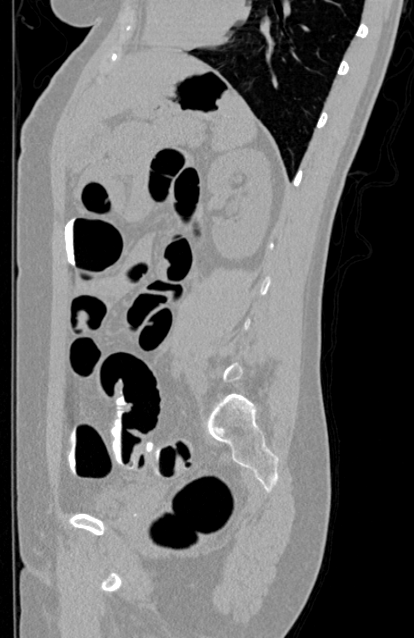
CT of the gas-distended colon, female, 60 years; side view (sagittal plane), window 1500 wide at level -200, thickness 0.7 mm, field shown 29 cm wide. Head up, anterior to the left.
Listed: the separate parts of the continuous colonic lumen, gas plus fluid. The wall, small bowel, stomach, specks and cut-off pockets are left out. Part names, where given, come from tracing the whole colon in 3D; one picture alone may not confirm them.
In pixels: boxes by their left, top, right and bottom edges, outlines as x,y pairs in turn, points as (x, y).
Patient prone: fluid settles along the anterior wall.
The plane lies 4 cm left of the midline. The open lumen of the colon shows in 6 places.
Transverse colon at (l=64, t=219, r=122, b=270): 3.5 cm wide, 15% of it is fluid, contrast-tagged, about 1470 HU, up to 9 mm deep, fluid at (l=64, t=221, r=76, b=266). Sigmoid colon at (l=69, t=426, r=110, b=477): 2.7 cm wide, fluid fills about 15%, tagged bright, near 620 HU, up to 6 mm deep, fluid at (l=69, t=429, r=76, b=472). Sigmoid colon at outline (115,353,130,354,143,362,155,379,159,397,154,427,145,433,134,427,125,429,139,438,132,445,125,463,117,460,111,430,118,418,117,412,128,413,133,403,116,402,124,395,121,377,115,381,111,395,104,390,101,382,103,363): 2.2 cm wide, about 15% fluid, contrast-tagged, about 720 HU, fluid at (l=116, t=396, r=127, b=403) and (l=111, t=411, r=126, b=463). Rectum at outline (204,477,218,479,229,490,232,508,223,525,207,533,195,530,195,541,187,546,172,547,154,541,151,535,153,524,165,514,174,514,175,496,191,482): 3.7 cm wide, gas only. Sigmoid colon at (l=155, t=446, r=175, b=476): 1.3 cm wide, 20% of it is fluid, up to 4 mm deep, fluid at (l=155, t=452, r=160, b=472). Sigmoid colon at (l=177, t=442, r=189, b=460): 0.7 cm wide, no fluid.